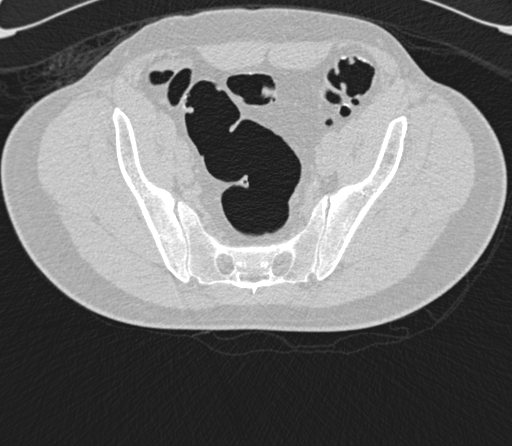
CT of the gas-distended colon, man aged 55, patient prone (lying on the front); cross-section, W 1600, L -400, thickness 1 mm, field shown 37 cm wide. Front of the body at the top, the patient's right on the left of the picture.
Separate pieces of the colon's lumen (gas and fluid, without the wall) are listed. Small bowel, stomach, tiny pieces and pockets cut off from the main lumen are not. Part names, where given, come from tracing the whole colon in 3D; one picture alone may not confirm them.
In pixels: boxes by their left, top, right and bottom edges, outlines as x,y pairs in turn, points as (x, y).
Height: about 8 cm below the top of the iliac crests. 4 separate pieces of colon lumen.
1. Stretch from the rectum to the sigmoid colon, near the midline: outline (200,81,210,82,218,92,223,91,236,107,239,115,228,127,230,133,244,120,254,122,280,137,299,162,299,177,286,202,287,217,272,231,243,232,225,214,223,193,233,186,247,189,248,175,227,181,214,176,190,137,185,115,193,113,194,108,186,103,190,91); 3.8 cm wide; gas-filled, no fluid.
2. Sigmoid colon, near the midline: (l=227, t=74, r=273, b=104); 1.7 cm wide; gas-filled, no fluid.
3. Sigmoid colon, on the patient's left: (l=326, t=92, r=339, b=102); 0.6 cm wide; gas-filled, no fluid.
4. Sigmoid colon, on the patient's left: outline (355,58,368,64,373,69,373,74,368,88,363,93,359,92,351,96,347,93,347,84,344,81,339,82,338,88,328,78,328,74,333,70,333,73,337,76,340,73,339,62,341,60,346,60,349,65,352,65,356,61); 1.9 cm wide; gas only.